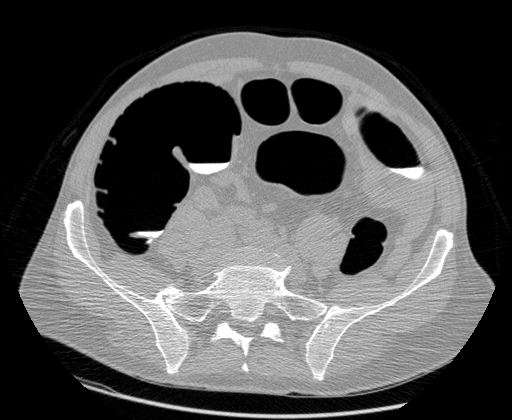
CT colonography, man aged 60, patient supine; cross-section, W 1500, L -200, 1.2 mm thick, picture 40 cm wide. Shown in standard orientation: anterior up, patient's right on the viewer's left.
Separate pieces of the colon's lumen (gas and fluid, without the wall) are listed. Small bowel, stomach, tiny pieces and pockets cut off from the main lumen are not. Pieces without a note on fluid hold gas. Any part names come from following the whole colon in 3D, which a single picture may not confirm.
In pixels: boxes by their left, top, right and bottom edges, outlines as x,y pairs in turn, points as (x, y).
Height: about 4 cm below the top of the iliac crests. 6 separate pieces of colon lumen.
1. Stretch from the ascending colon to the cecum, on the patient's right: outline (184,82,208,83,225,91,238,111,240,130,231,135,228,165,209,173,195,171,179,145,171,149,188,173,187,190,172,204,175,208,160,234,142,235,138,230,127,234,145,239,146,249,133,253,119,246,98,214,105,211,97,204,97,192,108,193,95,184,97,166,103,162,100,155,107,141,114,146,117,143,110,132,134,101,155,89); 5.8 cm wide; a little fluid, contrast-tagged, about 1140 HU, up to 10 mm deep, fluid at (l=190, t=161, r=228, b=173) and (l=139, t=229, r=162, b=236).
2. Sigmoid colon, near the midline: (l=241, t=79, r=288, b=124); 3.4 cm wide.
3. Sigmoid colon, on the patient's left: (l=256, t=131, r=344, b=194); 4.7 cm wide.
4. Sigmoid colon, on the patient's left: (l=291, t=79, r=341, b=123); 3.2 cm wide.
5. Junction of the sigmoid and descending colon, on the patient's left: outline (363,218,377,221,384,226,386,234,384,239,380,241,382,249,372,264,352,274,345,273,340,267,350,240,356,236,352,230); 2.5 cm wide.
6. Transverse colon, on the patient's left: outline (373,113,379,114,394,124,409,142,415,152,416,161,419,162,418,177,411,178,391,171,390,166,377,158,369,148,361,128,365,116); 2.7 cm wide; fluid fills about 15%, tagged bright, near 1020 HU, up to 11 mm deep, fluid at (l=389, t=165, r=420, b=178).